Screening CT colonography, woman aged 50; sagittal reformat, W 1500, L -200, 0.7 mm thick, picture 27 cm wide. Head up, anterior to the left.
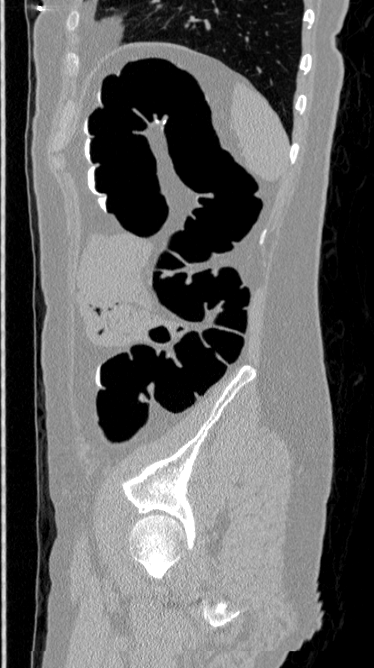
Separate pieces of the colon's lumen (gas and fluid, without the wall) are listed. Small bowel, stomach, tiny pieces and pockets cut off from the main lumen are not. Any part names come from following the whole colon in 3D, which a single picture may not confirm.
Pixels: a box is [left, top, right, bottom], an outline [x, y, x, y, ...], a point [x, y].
Position: prone, as the fluid layers on the front side.
The plane lies 9 cm left of the midline. Colon lumen: 4 pieces.
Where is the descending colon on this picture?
Stretch from the descending colon to the transverse colon, outline [147, 58, 165, 60, 193, 77, 219, 146, 257, 185, 252, 194, 262, 204, 247, 233, 204, 261, 188, 262, 168, 247, 187, 218, 196, 219, 192, 212, 203, 207, 199, 198, 215, 195, 193, 190, 176, 172, 162, 122, 167, 114, 159, 119, 153, 112, 149, 121, 130, 109, 145, 122, 131, 133, 147, 141, 167, 207, 155, 233, 139, 236, 123, 227, 107, 209, 108, 195, 89, 186, 91, 164, 101, 164, 85, 155, 84, 121, 104, 107, 106, 77, 118, 77, 126, 64], 4.5 cm wide, a little fluid, tagged bright, near 1220 HU, up to 9 mm deep, fluid at [84, 120, 91, 136], [85, 138, 92, 162] and [88, 164, 99, 192]; descending colon near the sigmoid colon, outline [208, 329, 232, 332, 243, 339, 233, 362, 214, 351, 214, 356, 226, 366, 218, 380, 203, 394, 194, 391, 193, 403, 177, 412, 155, 399, 155, 383, 151, 381, 145, 387, 149, 398, 141, 391, 137, 395, 137, 400, 147, 405, 142, 426, 127, 439, 110, 440, 99, 423, 97, 410, 98, 392, 106, 389, 101, 383, 102, 365, 122, 353, 132, 360, 131, 348, 144, 345, 151, 347, 157, 357, 164, 351, 164, 357, 181, 368, 174, 346, 194, 331, 203, 346, 210, 348, 203, 337, 203, 331], 3.1 cm wide, gas, with bright residue at its wall; outline [224, 267, 234, 269, 241, 282, 238, 288, 246, 287, 249, 293, 247, 304, 241, 308, 246, 311, 243, 332, 215, 322, 224, 310, 224, 299, 209, 309, 208, 302, 204, 301, 202, 319, 193, 321, 167, 308, 153, 286, 154, 272, 161, 272, 158, 276, 161, 280, 185, 273, 184, 283, 189, 285, 194, 274, 210, 269, 209, 272, 216, 277], 2.3 cm wide, filled with gas; outline [164, 251, 172, 255, 184, 265, 175, 268, 157, 267, 158, 260], 1.1 cm wide, no fluid.